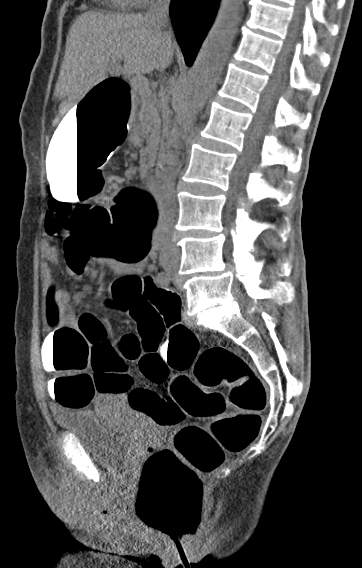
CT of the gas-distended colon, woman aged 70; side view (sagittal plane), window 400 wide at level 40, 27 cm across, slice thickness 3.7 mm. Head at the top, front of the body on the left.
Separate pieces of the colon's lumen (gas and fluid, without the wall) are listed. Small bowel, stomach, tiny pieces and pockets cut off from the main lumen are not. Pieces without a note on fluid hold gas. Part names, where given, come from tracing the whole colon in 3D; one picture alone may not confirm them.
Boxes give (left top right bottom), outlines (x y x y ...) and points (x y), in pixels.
Position: prone, as the fluid layers on the anterior side.
The plane lies in the midline. Colon lumen: 10 pieces.
Transverse colon at outline (112 79 127 86 125 134 104 161 94 167 99 171 101 188 94 194 79 196 76 201 61 201 51 192 42 152 55 141 62 115 71 102 76 98 81 102 96 86): 4.4 cm wide, 35% of it is fluid, tagged bright, near 930 HU, up to 29 mm deep, fluid at (42 98 80 201). Sigmoid colon at (43 329 93 405): 2.7 cm wide, fluid fills about 25%, tagged bright, near 640 HU, fluid at outline (51 333 54 333 54 367 56 369 71 369 76 372 74 376 60 377 55 379 55 399 53 401 50 399 43 386 47 377 43 358 45 345). Transverse colon at (73 190 154 261): 3.1 cm wide. Rectum at (137 451 201 536): 4.6 cm wide. Sigmoid colon at (162 325 197 369): 2.5 cm wide, about 15% fluid, tagged (500 HU), up to 8 mm deep, fluid at (162 333 172 358). Sigmoid colon at outline (181 378 185 378 204 394 218 394 223 403 222 409 202 415 196 415 188 411 174 393 175 386): 1.7 cm wide. Rectum at outline (191 427 204 432 219 448 222 459 213 468 208 470 201 469 176 445 175 439 177 435 182 430): 2.2 cm wide. Sigmoid colon at outline (215 348 228 352 245 365 248 371 233 379 230 379 228 375 223 375 215 384 205 384 202 382 195 373 196 365 205 352): 2.2 cm wide. Upper rectum or lowest sigmoid colon at (214 416 259 450): 2.3 cm wide. Sigmoid colon at (232 379 264 407): 1.8 cm wide.